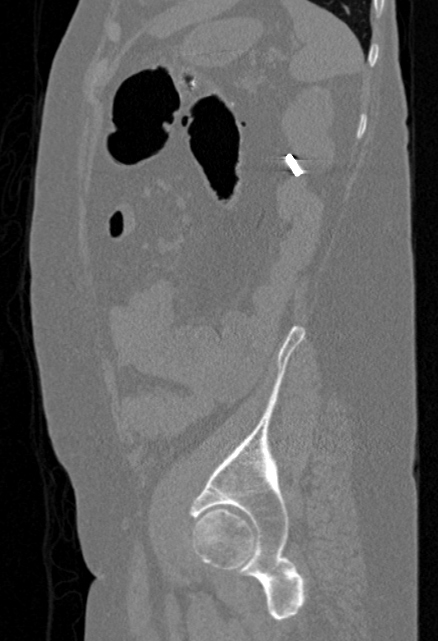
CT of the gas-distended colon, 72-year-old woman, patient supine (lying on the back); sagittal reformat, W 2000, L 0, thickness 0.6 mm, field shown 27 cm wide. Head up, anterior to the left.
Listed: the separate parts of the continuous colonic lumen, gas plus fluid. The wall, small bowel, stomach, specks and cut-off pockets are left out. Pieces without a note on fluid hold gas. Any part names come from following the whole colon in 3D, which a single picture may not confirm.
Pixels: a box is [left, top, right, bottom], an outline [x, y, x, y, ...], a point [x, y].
The plane lies 8 cm left of the midline. Colon lumen: 2 pieces.
Colonic loop at [108, 68, 179, 164]: 3.5 cm wide. Colonic loop at [188, 96, 238, 199]: 3.0 cm wide.